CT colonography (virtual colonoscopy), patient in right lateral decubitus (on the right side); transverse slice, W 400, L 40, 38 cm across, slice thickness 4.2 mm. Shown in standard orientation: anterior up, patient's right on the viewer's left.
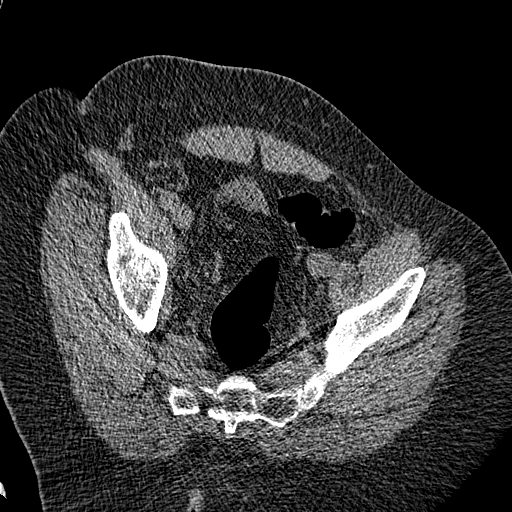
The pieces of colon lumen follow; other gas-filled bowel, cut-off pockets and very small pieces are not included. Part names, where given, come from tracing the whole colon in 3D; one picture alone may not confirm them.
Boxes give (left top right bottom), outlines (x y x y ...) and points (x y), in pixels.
Level: about 11 cm below the iliac crests. Colon lumen: 2 pieces.
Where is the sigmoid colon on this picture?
On the patient's left, outline (300 195 311 196 319 202 320 217 325 214 330 217 332 212 339 214 346 212 350 215 350 228 339 242 325 247 315 246 299 232 296 220 287 218 280 209 280 204), 2.2 cm wide, filled with gas.
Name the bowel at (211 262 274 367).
Rectum near the sigmoid colon, 3.7 cm wide, gas-filled, no fluid.